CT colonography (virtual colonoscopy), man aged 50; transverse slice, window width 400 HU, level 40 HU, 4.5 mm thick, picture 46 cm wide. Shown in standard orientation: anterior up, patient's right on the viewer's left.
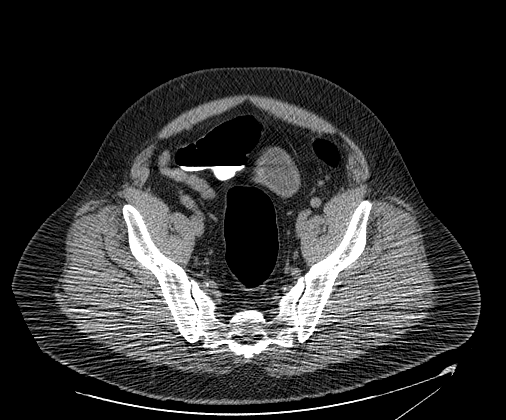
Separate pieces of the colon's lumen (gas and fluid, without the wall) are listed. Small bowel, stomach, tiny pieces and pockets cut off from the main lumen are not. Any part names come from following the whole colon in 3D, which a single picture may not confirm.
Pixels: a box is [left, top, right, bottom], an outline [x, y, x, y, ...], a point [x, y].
The fluid lies against the posterior wall of the bowel, so the patient is supine.
The slice lies about 8 cm below the top of the iliac crests. 3 separate pieces of colon lumen.
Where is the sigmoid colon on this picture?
On the patient's right, outline [240, 118, 251, 119, 257, 129, 254, 142, 243, 153, 245, 158, 241, 168, 229, 177, 220, 178, 212, 168, 187, 170, 181, 167, 177, 159, 181, 150, 190, 145, 198, 150, 198, 141, 216, 128], 3.9 cm wide, about 15% fluid, contrast-tagged, about 1100 HU, up to 13 mm deep, fluid at [181, 165, 204, 170] and [207, 165, 242, 178]; on the patient's left, outline [320, 144, 323, 146, 328, 146, 334, 151, 336, 156, 334, 160, 329, 161, 320, 153, 318, 146], 1.1 cm wide, no fluid.
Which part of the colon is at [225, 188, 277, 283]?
Upper rectum or lowest sigmoid colon, 4.7 cm wide, filled with gas.